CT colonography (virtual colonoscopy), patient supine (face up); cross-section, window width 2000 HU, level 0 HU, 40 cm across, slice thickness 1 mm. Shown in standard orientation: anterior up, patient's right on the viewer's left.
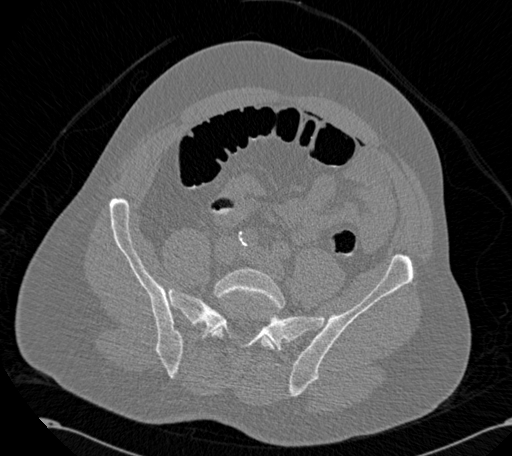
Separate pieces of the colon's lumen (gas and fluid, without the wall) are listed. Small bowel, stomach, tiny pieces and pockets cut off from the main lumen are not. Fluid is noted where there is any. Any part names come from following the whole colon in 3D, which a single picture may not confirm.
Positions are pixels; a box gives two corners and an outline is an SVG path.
The slice lies about 4 cm below the top of the iliac crests. Colon lumen: 4 pieces.
1. Colonic loop, across the midline: outline M247 107L256 110L267 107L276 116L280 111L295 109L299 116L293 138L287 141L278 135L275 123L267 134L248 135L244 147L236 145L232 152L224 147L226 160L214 159L220 168L212 179L184 184L180 165L183 138H193L192 129L203 122L209 123L215 116L238 109L242 113Z; 2.8 cm wide; gas-filled; some tagged residue lies along the wall.
2. Colonic loop, on the patient's left: x1=300 y1=120 x2=314 y2=145; 0.7 cm wide.
3. Colonic loop, on the patient's left: outline M327 123L353 141L352 154L344 163H325L310 154L315 149V143L320 129H324Z; 2.6 cm wide.
4. Colonic loop, on the patient's left: x1=334 y1=231 x2=354 y2=252; 1.4 cm wide.